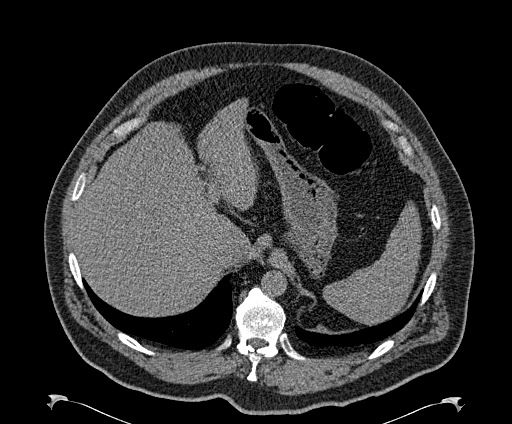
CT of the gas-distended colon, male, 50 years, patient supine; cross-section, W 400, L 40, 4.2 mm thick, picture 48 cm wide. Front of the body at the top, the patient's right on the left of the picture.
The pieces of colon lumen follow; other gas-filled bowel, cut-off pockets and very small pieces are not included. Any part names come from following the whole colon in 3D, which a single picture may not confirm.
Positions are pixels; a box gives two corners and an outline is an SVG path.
The slice lies about 19 cm above the iliac crests. One piece of colon lumen.
1. Splenic flexure running into the transverse colon, on the patient's left: outline M296 85L317 89L313 95L315 99L326 96L333 105L326 114L329 119L341 113L360 133H366L370 147L359 164L344 172H335L320 157L326 140L314 147L313 143L304 145L292 134L288 126L292 120L284 121L276 113L274 103L281 89Z; 3.8 cm wide; filled with gas.